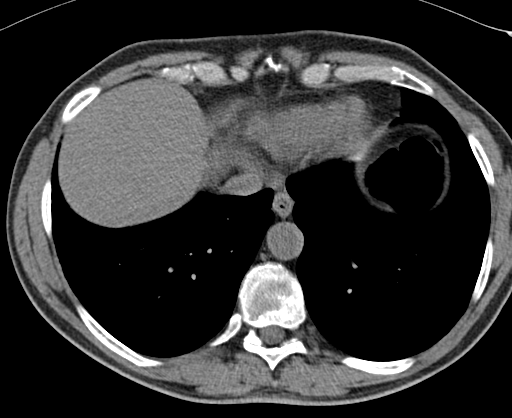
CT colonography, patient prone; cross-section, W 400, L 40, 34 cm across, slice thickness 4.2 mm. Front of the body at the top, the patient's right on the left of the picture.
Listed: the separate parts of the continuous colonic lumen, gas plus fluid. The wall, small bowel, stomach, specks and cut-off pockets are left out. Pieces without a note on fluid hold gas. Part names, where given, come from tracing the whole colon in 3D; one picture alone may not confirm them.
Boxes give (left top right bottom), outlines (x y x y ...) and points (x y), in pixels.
The slice lies about 23 cm above the iliac crests. One piece of colon lumen.
| Part | Side | Place | Width |
| --- | --- | --- | --- |
| left colic (splenic) flexure | on the patient's left | (371 139 439 209) | 3.3 cm |